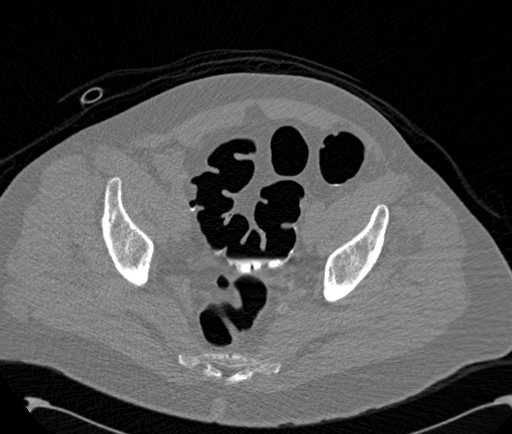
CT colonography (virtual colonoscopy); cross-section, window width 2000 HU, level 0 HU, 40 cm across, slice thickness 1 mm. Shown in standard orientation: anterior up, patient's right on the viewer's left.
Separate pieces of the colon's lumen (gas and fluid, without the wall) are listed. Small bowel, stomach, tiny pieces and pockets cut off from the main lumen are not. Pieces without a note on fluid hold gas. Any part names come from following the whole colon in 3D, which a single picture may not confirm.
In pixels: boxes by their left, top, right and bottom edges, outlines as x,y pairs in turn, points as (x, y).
Position: supine (face up), as the fluid layers on the back side.
Level: about 12 cm below the iliac crests. 6 separate pieces of colon lumen.
1. Sigmoid colon, near the midline: outline (232,140,254,146,232,154,252,162,247,183,235,192,220,191,232,200,218,217,222,225,234,215,247,222,240,245,253,230,260,251,266,251,266,232,254,215,258,202,268,203,263,188,293,181,303,190,296,220,279,224,295,235,281,265,239,272,228,260,228,246,212,246,203,232,197,217,205,207,190,204,198,191,193,178,219,174,208,159); 2.5 cm wide; fluid fills about 10%, contrast-tagged, about 660 HU, up to 15 mm deep, fluid at (l=228, t=255, r=287, b=273).
2. Rectosigmoid region: (l=200, t=309, r=230, b=344); 1.7 cm wide.
3. Rectosigmoid region: (l=218, t=276, r=227, b=286); 0.7 cm wide.
4. Rectosigmoid region, near the midline: outline (244,278,260,282,264,286,265,300,252,317,253,319,249,327,242,327,240,330,224,310,227,308,225,307,229,305,235,311,243,307,241,293,235,283); 1.9 cm wide.
5. Sigmoid colon, near the midline: (l=271, t=126, r=307, b=175); 2.8 cm wide.
6. Sigmoid colon, on the patient's left: (l=320, t=132, r=363, b=183); 3.1 cm wide.